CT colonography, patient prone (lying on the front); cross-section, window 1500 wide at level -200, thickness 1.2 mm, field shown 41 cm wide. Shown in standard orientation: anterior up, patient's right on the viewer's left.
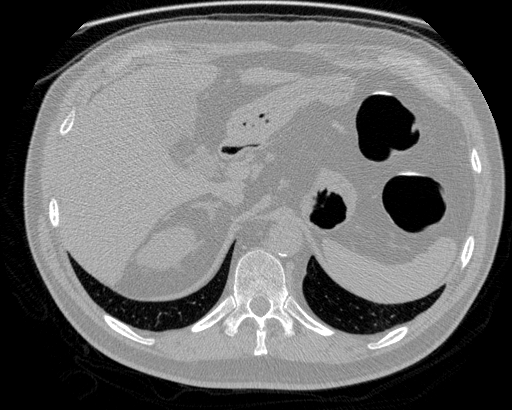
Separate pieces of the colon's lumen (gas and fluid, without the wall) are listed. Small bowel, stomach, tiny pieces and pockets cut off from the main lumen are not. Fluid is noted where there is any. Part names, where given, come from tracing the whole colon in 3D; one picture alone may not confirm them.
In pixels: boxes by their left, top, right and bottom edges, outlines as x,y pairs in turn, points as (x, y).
The slice lies about 21 cm above the top of the iliac crests. The open lumen of the colon shows in 2 places.
| Part | Side | Place | Width | Content |
| --- | --- | --- | --- | --- |
| transverse colon near the splenic flexure | on the patient's left | (l=356, t=95, r=418, b=160) | 4.1 cm | gas, with bright residue at its wall |
| descending colon near the splenic flexure | on the patient's left | (l=383, t=171, r=444, b=231) | 4.3 cm | a little fluid, tagged (400 HU), up to 5 mm deep, fluid at (l=401, t=171, r=422, b=176) |
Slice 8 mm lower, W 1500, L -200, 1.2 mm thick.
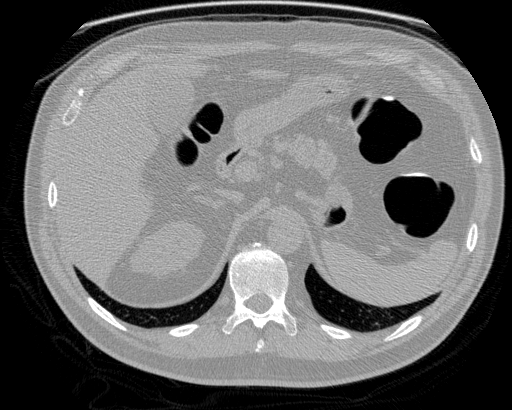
The open lumen of the colon shows in 5 places.
| Part | Side | Place | Width | Content |
| --- | --- | --- | --- | --- |
| transverse colon | on the patient's right | (l=177, t=139, r=196, b=163) | 1.4 cm | gas |
| transverse colon | on the patient's right | outline (208,104,214,104,218,107,222,114,222,120,217,132,215,133,211,132,198,121,195,122,195,125,209,136,209,140,201,142,195,138,190,127,196,119,197,114) | 1.8 cm | gas |
| transverse colon | on the patient's left | (l=352, t=99, r=365, b=117) | 0.5 cm | gas |
| transverse colon | on the patient's left | (l=358, t=99, r=421, b=162) | 3.7 cm | gas-filled; some tagged residue lies along the wall |
| descending colon | on the patient's left | (l=384, t=172, r=453, b=236) | 4.1 cm | under 5% fluid, tagged bright, near 510 HU, up to 5 mm deep, fluid at (l=404, t=172, r=424, b=177) |
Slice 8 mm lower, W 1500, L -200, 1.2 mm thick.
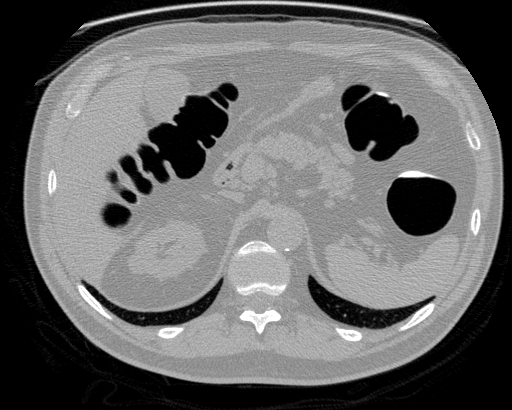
Colon lumen: 9 pieces.
| Part | Side | Place | Width | Content |
| --- | --- | --- | --- | --- |
| hepatic flexure | on the patient's right | (l=104, t=205, r=129, b=225) | 1.4 cm | gas |
| hepatic flexure | on the patient's right | outline (125,157,130,157,133,160,136,169,135,170,149,182,150,188,148,192,141,191,135,183,136,181,132,178,133,177,124,170,121,162) | 1.0 cm | gas |
| hepatic flexure | on the patient's right | (l=121, t=191, r=135, b=202) | 0.7 cm | gas |
| transverse colon near the hepatic flexure | on the patient's right | outline (189,96,207,98,226,114,226,126,219,136,209,135,214,140,209,147,200,139,196,140,204,151,204,161,195,174,180,177,170,161,163,158,161,164,168,176,165,180,158,180,152,171,144,169,140,150,147,146,157,154,160,151,151,141,150,131,161,124,176,127,178,124,174,118,186,105) | 3.1 cm | gas |
| transverse colon | on the patient's right | (l=211, t=92, r=227, b=107) | 0.6 cm | gas |
| transverse colon | near the midline | (l=219, t=84, r=237, b=99) | 1.0 cm | gas |
| transverse colon | on the patient's left | outline (356,85,365,86,368,88,368,91,349,108,345,110,342,102,343,95,347,89) | 1.2 cm | gas |
| transverse colon | on the patient's left | outline (373,95,385,98,390,105,398,106,401,117,404,119,410,116,417,126,416,136,410,142,381,160,370,156,377,143,373,139,363,149,353,148,345,126,345,120,352,109) | 3.3 cm | gas, with bright residue at its wall |
| descending colon | on the patient's left | (l=387, t=171, r=455, b=234) | 4.8 cm | about 5% fluid, tagged (700 HU), up to 6 mm deep, fluid at (l=399, t=171, r=432, b=178) |